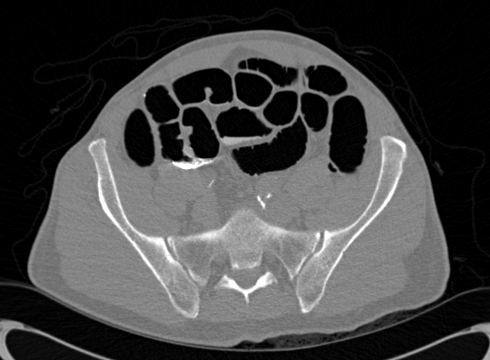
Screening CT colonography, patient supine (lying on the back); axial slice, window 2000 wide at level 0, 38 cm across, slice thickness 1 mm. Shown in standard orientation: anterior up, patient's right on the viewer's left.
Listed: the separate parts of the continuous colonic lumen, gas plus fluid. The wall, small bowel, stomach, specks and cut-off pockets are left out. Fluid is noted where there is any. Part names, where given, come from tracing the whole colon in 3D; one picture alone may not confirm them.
Pixels: a box is [left, top, right, bottom], an outline [x, y, x, y, ...], a point [x, y].
Height: about 6 cm below the top of the iliac crests. 2 separate pieces of colon lumen.
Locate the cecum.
On the patient's right, [125, 110, 153, 165], 2.1 cm wide.
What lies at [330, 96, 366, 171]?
Sigmoid colon near the descending colon, 2.6 cm wide.